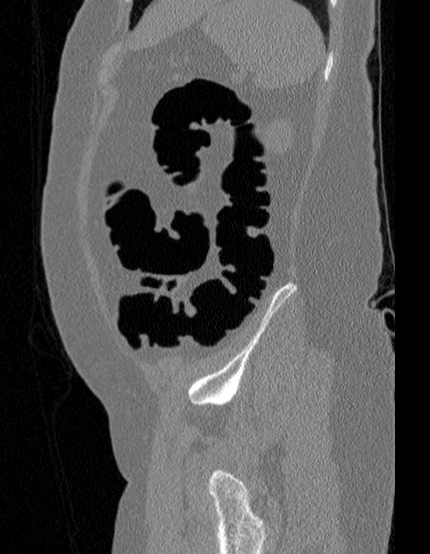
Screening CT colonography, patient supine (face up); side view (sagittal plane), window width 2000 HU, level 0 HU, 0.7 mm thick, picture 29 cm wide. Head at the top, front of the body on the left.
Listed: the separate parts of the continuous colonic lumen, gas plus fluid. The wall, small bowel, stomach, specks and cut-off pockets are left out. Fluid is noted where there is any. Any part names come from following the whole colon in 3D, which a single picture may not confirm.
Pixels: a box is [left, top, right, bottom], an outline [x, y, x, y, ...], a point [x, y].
The plane lies 9 cm left of the midline. The open lumen of the colon shows in 2 places.
1. Transverse colon: outline [129, 190, 138, 190, 148, 198, 155, 217, 154, 232, 164, 229, 173, 240, 181, 237, 171, 226, 176, 211, 202, 218, 208, 248, 200, 266, 168, 274, 123, 265, 118, 254, 121, 248, 111, 240, 112, 228, 106, 222, 106, 212]; 3.0 cm wide.
2. Stretch from the sigmoid-descending junction to the left colic (splenic) flexure: outline [194, 79, 231, 90, 250, 112, 243, 124, 250, 123, 249, 132, 262, 147, 251, 158, 264, 166, 259, 172, 265, 178, 254, 189, 267, 192, 269, 202, 257, 206, 268, 214, 263, 226, 244, 228, 251, 238, 266, 236, 272, 268, 259, 275, 264, 287, 258, 298, 247, 298, 252, 309, 213, 344, 185, 334, 176, 336, 177, 344, 150, 345, 147, 333, 139, 332, 134, 348, 119, 329, 122, 298, 149, 293, 154, 304, 166, 297, 173, 314, 181, 303, 192, 318, 198, 311, 190, 299, 205, 282, 218, 280, 229, 294, 238, 291, 222, 273, 237, 268, 222, 264, 216, 229, 219, 212, 233, 204, 222, 176, 234, 160, 239, 126, 219, 115, 213, 122, 202, 116, 200, 124, 189, 123, 189, 129, 208, 134, 209, 145, 194, 152, 198, 171, 186, 183, 174, 181, 183, 172, 167, 172, 154, 148, 157, 104]; 2.7 cm wide.